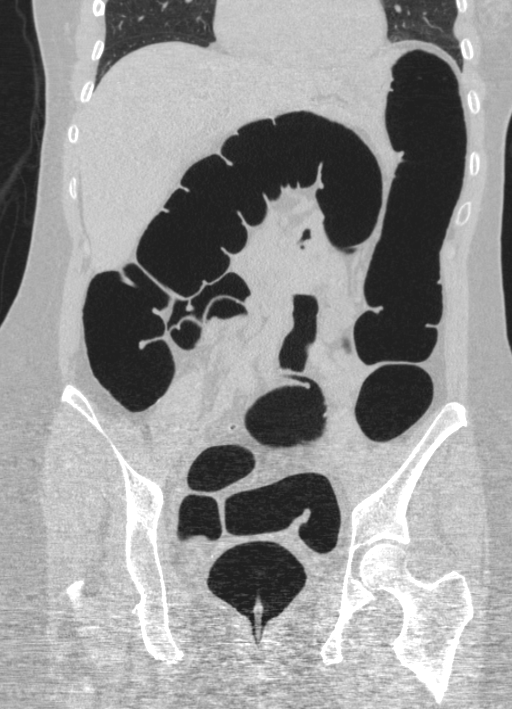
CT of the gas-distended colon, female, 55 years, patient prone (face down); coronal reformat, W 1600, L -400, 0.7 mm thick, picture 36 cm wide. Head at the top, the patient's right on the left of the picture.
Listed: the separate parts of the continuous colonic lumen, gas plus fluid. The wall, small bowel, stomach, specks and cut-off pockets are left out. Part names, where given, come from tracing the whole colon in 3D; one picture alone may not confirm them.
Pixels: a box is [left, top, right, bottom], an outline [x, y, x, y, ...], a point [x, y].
9 separate pieces of colon lumen.
1. Colonic loop, on the patient's right: [83, 265, 173, 410]; 4.6 cm wide; filled with gas.
2. Colonic loop, across the midline: outline [300, 112, 343, 126, 374, 157, 381, 192, 369, 235, 353, 245, 333, 244, 316, 196, 324, 188, 320, 161, 310, 185, 287, 182, 274, 198, 262, 191, 265, 212, 258, 223, 235, 212, 246, 233, 244, 244, 237, 252, 220, 246, 228, 257, 225, 270, 202, 279, 194, 293, 184, 296, 144, 268, 137, 257, 140, 241, 156, 216, 170, 212, 165, 205, 173, 193, 190, 191, 181, 183, 189, 168, 212, 155, 232, 166, 222, 148, 242, 127, 265, 119, 276, 125, 276, 118]; 5.3 cm wide; filled with gas.
3. Colonic loop, on the patient's right: [178, 495, 220, 538]; 2.6 cm wide; gas only.
4. Colonic loop, on the patient's right: [188, 445, 253, 491]; 2.8 cm wide; filled with gas.
5. Rectum, across the midline: outline [256, 542, 282, 547, 300, 564, 305, 576, 298, 592, 277, 615, 265, 620, 264, 625, 261, 624, 263, 613, 269, 610, 264, 608, 270, 605, 265, 606, 259, 594, 254, 597, 252, 609, 241, 609, 253, 613, 252, 625, 249, 615, 242, 614, 214, 593, 208, 584, 211, 569, 225, 552]; 3.7 cm wide; filled with gas.
6. Colonic loop, near the midline: outline [301, 473, 324, 477, 334, 495, 339, 524, 330, 550, 317, 551, 300, 536, 300, 527, 311, 516, 308, 507, 280, 529, 247, 534, 229, 532, 228, 498]; 3.2 cm wide; gas only.
7. Colonic loop, near the midline: [246, 377, 324, 445]; 3.8 cm wide; gas only.
8. Colonic loop, on the patient's left: outline [415, 50, 439, 58, 450, 68, 456, 80, 465, 133, 461, 185, 438, 250, 435, 282, 440, 286, 441, 313, 436, 323, 424, 324, 436, 331, 435, 342, 425, 359, 366, 363, 357, 351, 355, 325, 364, 313, 378, 314, 384, 309, 381, 304, 368, 303, 365, 282, 382, 236, 392, 183, 398, 166, 405, 161, 405, 151, 394, 149, 388, 132, 388, 96, 394, 90, 394, 66]; 5.3 cm wide; gas-filled, no fluid.
9. Colonic loop, on the patient's left: [356, 365, 432, 441]; 4.5 cm wide; filled with gas.